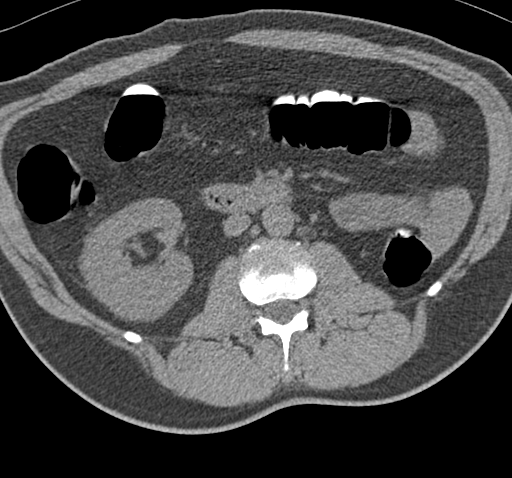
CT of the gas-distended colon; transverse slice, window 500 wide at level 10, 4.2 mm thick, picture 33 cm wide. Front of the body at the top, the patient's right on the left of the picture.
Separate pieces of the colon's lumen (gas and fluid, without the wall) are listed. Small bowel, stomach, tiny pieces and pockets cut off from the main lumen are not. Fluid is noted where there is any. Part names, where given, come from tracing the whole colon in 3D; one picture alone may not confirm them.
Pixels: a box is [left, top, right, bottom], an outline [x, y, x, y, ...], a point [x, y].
The fluid lies against the anterior wall of the bowel, so the patient is prone.
Level: about 8 cm above the top of the iliac crests. 6 separate pieces of colon lumen.
Ascending colon near the hepatic flexure, on the patient's right, at [19, 146, 69, 220]: 3.0 cm wide. Transverse colon, on the patient's right, at [107, 147, 125, 159]: 0.5 cm wide. Transverse colon, on the patient's right, at [109, 85, 161, 152]: 2.9 cm wide, 10% of it is fluid, tagged (580 HU), up to 8 mm deep, fluid at [124, 85, 157, 97]. Transverse colon, on the patient's left, at [272, 91, 387, 152]: 3.3 cm wide, 15% of it is fluid, tagged bright, near 500 HU, fluid at [276, 91, 380, 108]. Descending colon, on the patient's left, at outline [402, 233, 408, 235, 409, 240, 419, 242, 429, 254, 429, 261, 420, 268, 417, 276, 409, 282, 402, 283, 388, 274, 385, 267, 388, 263, 388, 249, 393, 242, 402, 239]: 2.3 cm wide, a trace of fluid. Transverse colon, on the patient's left, at [392, 110, 409, 143]: 1.0 cm wide.